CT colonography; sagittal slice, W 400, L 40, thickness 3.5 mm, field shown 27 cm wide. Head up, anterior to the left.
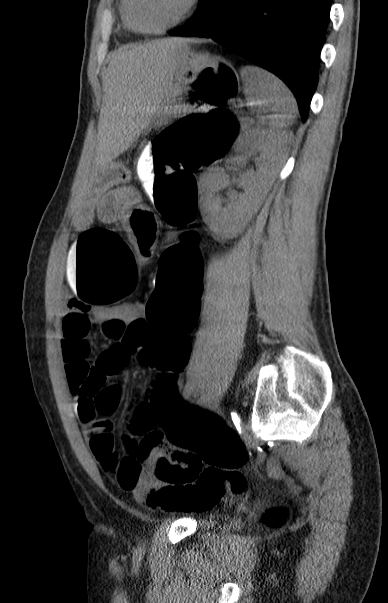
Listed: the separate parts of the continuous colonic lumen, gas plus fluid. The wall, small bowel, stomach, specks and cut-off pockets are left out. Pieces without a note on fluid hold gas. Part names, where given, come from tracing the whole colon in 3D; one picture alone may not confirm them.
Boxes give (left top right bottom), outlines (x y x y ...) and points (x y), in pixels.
The fluid lies against the anterior wall of the bowel, so the patient is prone (lying on the front).
The plane lies 5 cm left of the midline. 4 separate pieces of colon lumen.
1. Loop of colon: (65 231 134 303); 4.8 cm wide; 15% of it is fluid, about 180 HU, up to 9 mm deep, fluid at (65 243 77 293).
2. Loop of colon: outline (211 113 235 123 235 132 224 153 197 166 184 165 181 159 177 166 165 162 162 171 153 175 160 180 185 173 195 183 195 206 190 219 170 220 150 199 137 172 137 160 147 141 154 142 170 127 200 116 206 118); 3.1 cm wide; 15% of it is fluid, tagged (270 HU), up to 15 mm deep, fluid at (136 141 156 200).
3. Loop of colon: (147 243 201 333); 3.5 cm wide.
4. Loop of colon: outline (168 387 172 387 173 398 182 410 187 408 203 418 217 420 224 431 231 433 242 452 240 462 234 465 211 462 198 448 175 443 169 438 165 424 159 419 161 410 156 396 158 391); 2.5 cm wide.